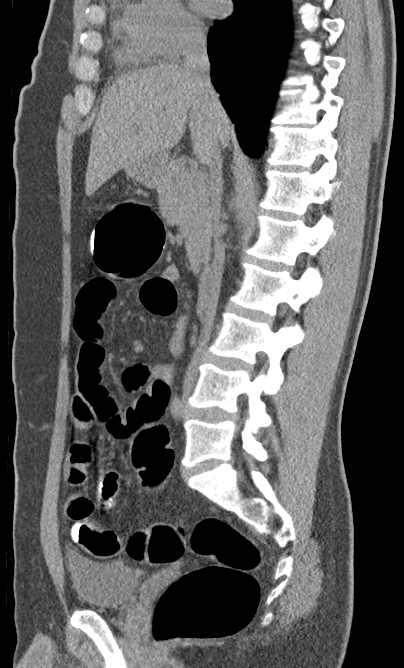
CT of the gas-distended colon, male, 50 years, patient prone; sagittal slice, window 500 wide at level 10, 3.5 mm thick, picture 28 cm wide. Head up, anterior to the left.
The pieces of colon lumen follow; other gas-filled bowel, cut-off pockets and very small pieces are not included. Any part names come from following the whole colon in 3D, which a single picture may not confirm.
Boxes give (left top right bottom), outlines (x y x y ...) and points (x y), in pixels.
The plane lies 2 cm right of the midline. 6 separate pieces of colon lumen.
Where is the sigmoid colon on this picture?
(128 535 143 558), 0.9 cm wide, gas-filled, no fluid; (133 428 172 483), 2.1 cm wide, gas only; (150 527 181 562), 1.9 cm wide, gas-filled, no fluid.
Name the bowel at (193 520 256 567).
Upper rectum or lowest sigmoid colon, 2.2 cm wide, gas only.
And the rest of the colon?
Transverse colon, (91 206 163 271), 4.1 cm wide, a little fluid, tagged bright, near 740 HU, up to 3 mm deep, fluid at (91 232 95 248).
Rectum, (155 567 258 637), 4.7 cm wide, gas-filled, no fluid.